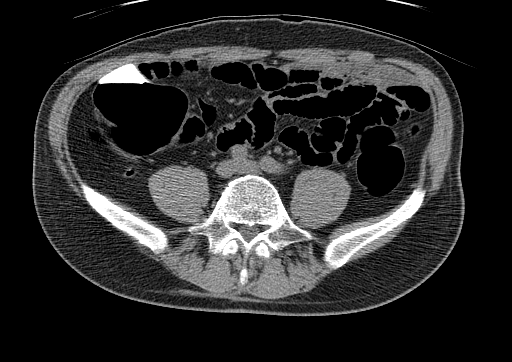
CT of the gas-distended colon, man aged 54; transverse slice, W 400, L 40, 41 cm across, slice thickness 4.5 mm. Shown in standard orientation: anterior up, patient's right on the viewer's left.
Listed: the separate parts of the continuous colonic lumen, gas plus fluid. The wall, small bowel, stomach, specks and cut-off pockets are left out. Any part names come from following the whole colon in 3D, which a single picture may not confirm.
Pixels: a box is [left, top, right, bottom], an outline [x, y, x, y, ...], a point [x, y].
Position: prone (lying on the front), as the fluid layers on the anterior side.
Height: about 1 cm below the top of the iliac crests. The open lumen of the colon shows in 3 places.
1. Cecum, on the patient's right: outline [126, 64, 133, 65, 148, 86, 172, 88, 185, 98, 185, 110, 174, 132, 146, 153, 136, 153, 120, 142, 123, 128, 95, 100, 100, 79]; 4.7 cm wide; fluid fills about 15%, tagged bright, near 820 HU, up to 18 mm deep, fluid at [99, 64, 147, 85].
2. Sigmoid-descending junction, on the patient's left: [358, 148, 402, 193]; 3.1 cm wide; filled with gas.
3. Sigmoid-descending junction, on the patient's left: [363, 128, 391, 148]; 1.3 cm wide; no fluid.